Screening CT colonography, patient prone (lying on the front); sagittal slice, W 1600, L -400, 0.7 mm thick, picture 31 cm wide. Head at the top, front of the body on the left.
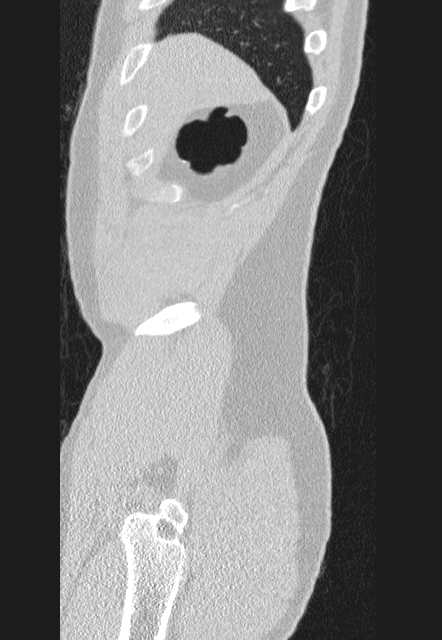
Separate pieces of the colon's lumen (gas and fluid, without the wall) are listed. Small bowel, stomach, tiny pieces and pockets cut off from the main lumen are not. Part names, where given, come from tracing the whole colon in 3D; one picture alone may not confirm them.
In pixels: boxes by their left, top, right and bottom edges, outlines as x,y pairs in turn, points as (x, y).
The plane lies 13 cm right of the midline. The open lumen of the colon shows in one place.
Ascending colon near the hepatic flexure at (l=176, t=107, r=246, b=172): 3.2 cm wide, gas-filled, no fluid.